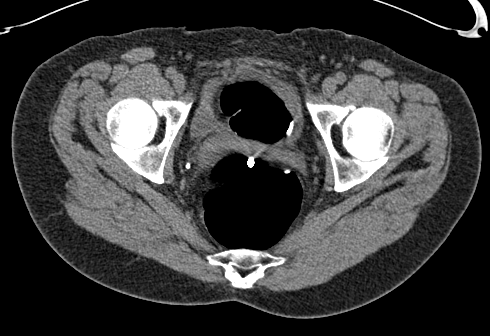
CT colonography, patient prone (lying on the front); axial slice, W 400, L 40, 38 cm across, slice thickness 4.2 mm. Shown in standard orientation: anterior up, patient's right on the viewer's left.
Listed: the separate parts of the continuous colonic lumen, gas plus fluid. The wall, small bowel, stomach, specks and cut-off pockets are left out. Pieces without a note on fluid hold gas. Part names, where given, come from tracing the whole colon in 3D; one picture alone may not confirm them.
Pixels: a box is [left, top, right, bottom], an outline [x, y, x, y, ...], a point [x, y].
The slice lies about 12 cm below the top of the iliac crests. 3 separate pieces of colon lumen.
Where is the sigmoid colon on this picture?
Near the midline, [222, 85, 289, 139], 3.3 cm wide, gas-filled; some tagged residue lies along the wall.
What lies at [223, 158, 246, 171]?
Rectum, 0.9 cm wide, gas-filled; some tagged residue lies along the wall.
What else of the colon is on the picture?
Rectum near the sigmoid colon, near the midline, [205, 174, 301, 247], 4.7 cm wide.
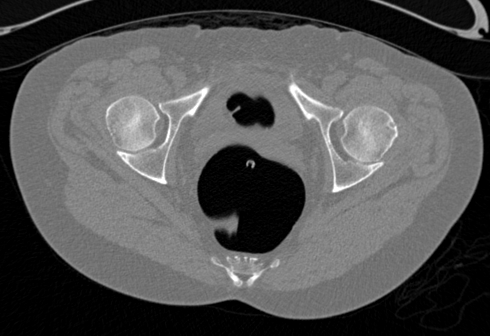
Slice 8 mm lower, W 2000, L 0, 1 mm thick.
The open lumen of the colon shows in 2 places.
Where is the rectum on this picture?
Across the midline, [198, 146, 304, 252], 5.4 cm wide.
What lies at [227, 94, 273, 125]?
Sigmoid colon, 1.7 cm wide.
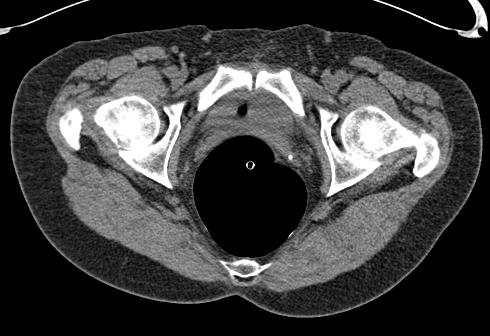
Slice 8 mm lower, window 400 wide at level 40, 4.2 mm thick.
One piece of colon lumen.
1. Rectum, across the midline: [195, 139, 305, 255]; 7.2 cm wide.